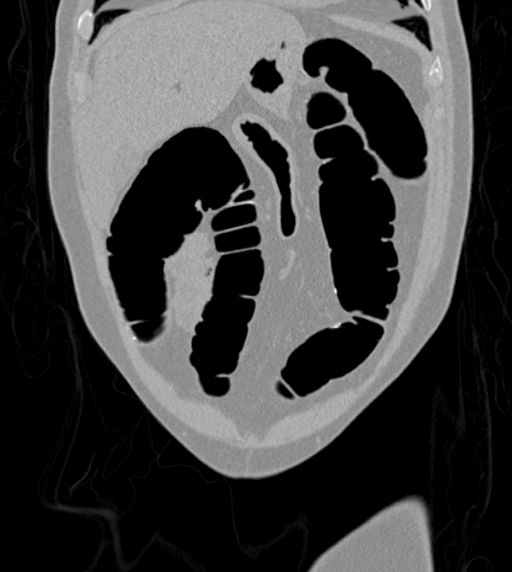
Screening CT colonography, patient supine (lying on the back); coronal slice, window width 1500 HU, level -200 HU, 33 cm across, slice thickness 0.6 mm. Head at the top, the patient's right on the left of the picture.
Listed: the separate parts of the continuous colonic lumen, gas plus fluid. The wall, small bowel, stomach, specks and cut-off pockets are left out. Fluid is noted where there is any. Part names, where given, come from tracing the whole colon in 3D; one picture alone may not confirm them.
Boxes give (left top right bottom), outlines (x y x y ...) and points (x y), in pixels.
8 separate pieces of colon lumen.
Colonic loop, on the patient's right, at outline (198 127 213 129 225 139 240 160 248 185 243 188 244 181 237 185 229 199 216 209 209 206 204 210 200 198 195 200 193 206 201 215 199 222 192 231 182 234 173 253 161 258 165 288 164 310 159 316 162 320 151 338 140 338 132 325 145 321 128 320 109 268 109 256 113 254 107 248 107 239 113 234 111 224 151 155 184 129): 4.5 cm wide. Colonic loop, near the midline, at outline (255 249 263 268 258 291 254 295 238 295 254 302 252 315 245 324 246 334 234 369 214 376 227 378 227 390 214 395 205 391 191 363 196 325 204 321 202 314 212 299 216 268 222 256): 3.0 cm wide. Colonic loop, near the midline, at (212 205 259 250): 1.3 cm wide. Colonic loop, near the midline, at (235 191 253 201): 0.6 cm wide. Colonic loop, on the patient's left, at outline (353 317 382 328 374 347 354 368 299 395 281 373 289 356 324 329 337 329 344 323 357 324): 3.1 cm wide. Colonic loop, on the patient's left, at outline (327 38 339 39 363 54 372 70 387 75 402 91 423 132 426 151 421 174 406 178 393 173 370 147 365 129 349 104 348 92 326 82 330 68 322 64 317 75 304 68 306 48): 3.5 cm wide. Colonic loop, on the patient's left, at (307 92 344 128): 1.9 cm wide. Colonic loop, on the patient's left, at (314 126 398 318): 4.4 cm wide.